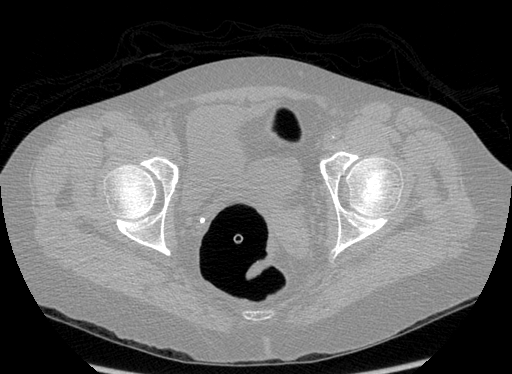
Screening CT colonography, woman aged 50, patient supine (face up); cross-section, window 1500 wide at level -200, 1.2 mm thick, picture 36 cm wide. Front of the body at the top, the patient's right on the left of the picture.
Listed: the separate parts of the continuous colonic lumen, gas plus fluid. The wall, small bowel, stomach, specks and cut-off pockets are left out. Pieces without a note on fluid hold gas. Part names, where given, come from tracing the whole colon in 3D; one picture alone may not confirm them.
In pixels: boxes by their left, top, right and bottom edges, outlines as x,y pairs in turn, points as (x, y).
The slice lies about 13 cm below the iliac crests. 2 separate pieces of colon lumen.
1. Rectum, near the midline: outline (235,205,253,209,262,218,267,232,265,254,250,264,244,273,245,280,256,278,270,267,284,280,279,288,258,300,233,295,201,272,200,249,204,236,216,216); 4.1 cm wide.
2. Sigmoid colon, near the midline: (l=276, t=109, r=299, b=138); 1.4 cm wide.